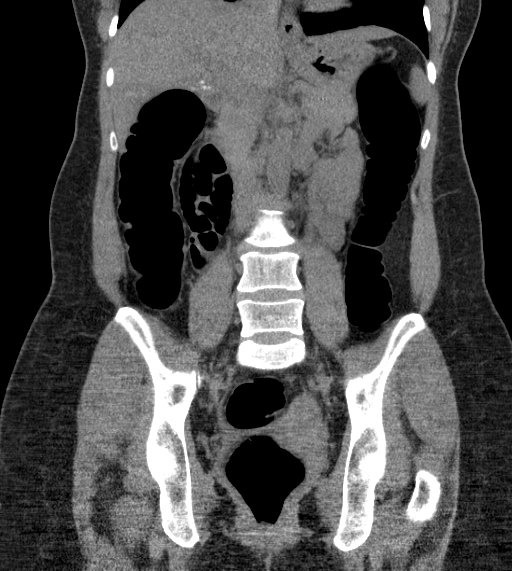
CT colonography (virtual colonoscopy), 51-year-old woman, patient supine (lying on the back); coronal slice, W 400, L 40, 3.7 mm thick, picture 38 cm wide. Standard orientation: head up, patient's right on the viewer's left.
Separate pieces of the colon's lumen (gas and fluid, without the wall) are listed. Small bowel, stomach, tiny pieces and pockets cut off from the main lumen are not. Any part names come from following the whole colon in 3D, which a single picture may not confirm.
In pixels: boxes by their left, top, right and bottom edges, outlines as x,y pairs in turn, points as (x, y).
The open lumen of the colon shows in 5 places.
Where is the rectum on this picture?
Near the midline, outline (257,442,266,442,281,450,301,468,300,480,286,490,273,520,256,516,228,471,238,450), 4.2 cm wide, gas-filled, no fluid.
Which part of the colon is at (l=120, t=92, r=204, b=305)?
Right colic (hepatic) flexure running into the ascending colon, 4.1 cm wide, almost all gas.
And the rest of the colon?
Upper rectum or lowest sigmoid colon, near the midline, (l=228, t=381, r=283, b=427), 2.6 cm wide, no fluid.
Descending colon near the sigmoid colon, on the patient's left, (l=346, t=248, r=389, b=328), 3.1 cm wide, gas-filled, no fluid.
Descending colon running into the left colic (splenic) flexure, on the patient's left, outline (377,69,387,71,404,90,416,115,418,137,412,149,412,168,404,183,405,192,391,211,392,217,384,221,379,241,366,244,357,240,355,233,363,218,373,218,364,209,372,207,366,202,365,186,368,165,374,157,368,153,373,142,361,122,359,88,364,76), 3.9 cm wide, no fluid.